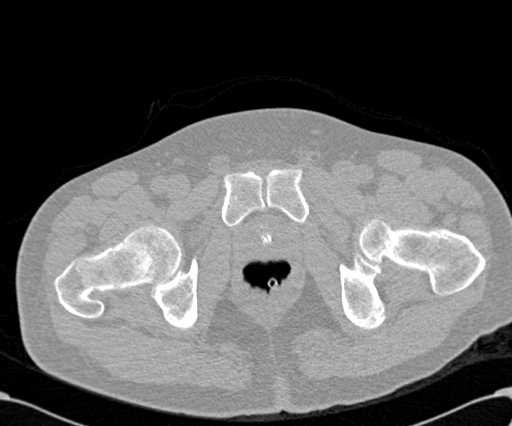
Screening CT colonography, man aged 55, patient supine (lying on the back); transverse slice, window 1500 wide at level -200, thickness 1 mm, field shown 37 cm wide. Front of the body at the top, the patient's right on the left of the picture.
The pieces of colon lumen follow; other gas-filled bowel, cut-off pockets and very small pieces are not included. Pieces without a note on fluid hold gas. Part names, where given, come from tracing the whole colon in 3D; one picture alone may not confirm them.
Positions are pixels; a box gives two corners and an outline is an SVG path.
Height: about 17 cm below the top of the iliac crests. Colon lumen: one piece.
1. Rectum, near the midline: outline M269 262H285L288 264L289 270L285 277L280 279L279 283L274 276H271L266 282L268 291L264 287L252 285L245 278L243 270L246 266L252 263L266 265Z; 1.6 cm wide.